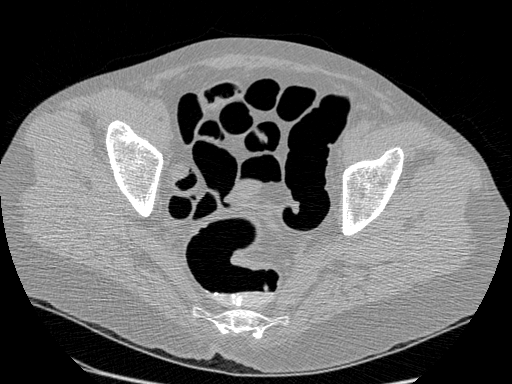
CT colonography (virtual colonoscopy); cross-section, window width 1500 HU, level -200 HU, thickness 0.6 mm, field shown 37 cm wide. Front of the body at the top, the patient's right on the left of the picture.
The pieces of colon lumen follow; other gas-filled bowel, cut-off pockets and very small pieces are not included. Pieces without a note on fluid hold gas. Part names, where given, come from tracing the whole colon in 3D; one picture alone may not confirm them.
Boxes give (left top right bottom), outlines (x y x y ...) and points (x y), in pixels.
Position: supine (face up), as the fluid layers on the back side.
Level: about 10 cm below the iliac crests. The open lumen of the colon shows in 2 places.
1. Upper rectum or lowest sigmoid colon, near the midline: outline (230 219 247 221 254 234 250 243 231 251 229 263 253 272 272 270 277 275 272 300 260 306 232 305 214 299 204 291 189 267 186 254 192 238 211 223); 3.1 cm wide; about 15% fluid, tagged bright, near 280 HU, up to 14 mm deep, fluid at (204 288 274 306).
2. Sigmoid colon, on the patient's left: outline (329 95 346 99 349 108 336 139 326 144 323 189 329 201 328 210 315 227 294 228 283 218 286 208 297 215 301 203 294 199 285 181 290 131); 2.9 cm wide.